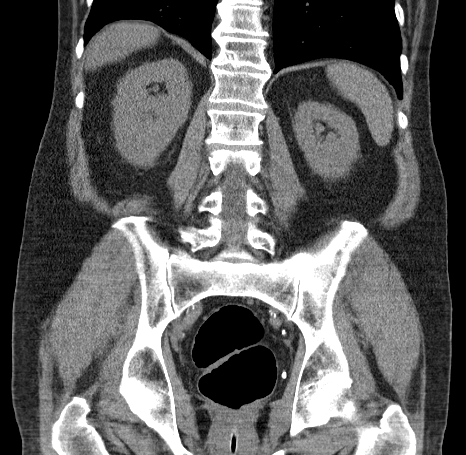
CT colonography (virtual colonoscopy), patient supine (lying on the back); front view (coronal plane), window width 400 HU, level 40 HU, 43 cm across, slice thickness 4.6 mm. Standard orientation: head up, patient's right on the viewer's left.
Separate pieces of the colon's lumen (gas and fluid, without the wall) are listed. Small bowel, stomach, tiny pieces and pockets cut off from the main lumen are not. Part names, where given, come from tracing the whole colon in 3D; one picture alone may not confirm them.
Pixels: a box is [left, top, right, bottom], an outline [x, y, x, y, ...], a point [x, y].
2 separate pieces of colon lumen.
| Part | Side | Place | Width | Content |
| --- | --- | --- | --- | --- |
| rectum near the sigmoid colon | near the midline | outline [233, 306, 248, 311, 260, 326, 260, 336, 241, 347, 234, 346, 212, 362, 198, 365, 193, 351, 201, 328, 213, 315] | 3.6 cm | gas only |
| rectum | across the midline | [200, 348, 275, 407] | 4.2 cm | filled with gas |